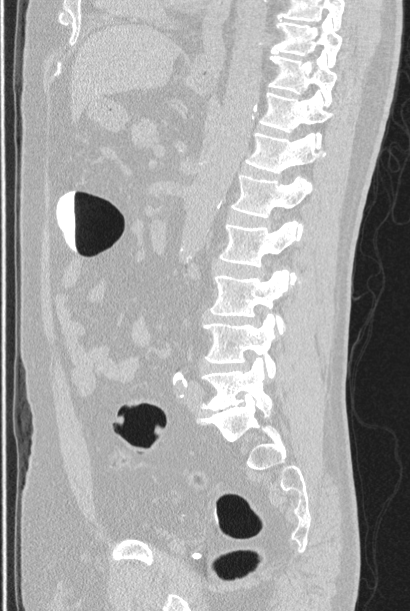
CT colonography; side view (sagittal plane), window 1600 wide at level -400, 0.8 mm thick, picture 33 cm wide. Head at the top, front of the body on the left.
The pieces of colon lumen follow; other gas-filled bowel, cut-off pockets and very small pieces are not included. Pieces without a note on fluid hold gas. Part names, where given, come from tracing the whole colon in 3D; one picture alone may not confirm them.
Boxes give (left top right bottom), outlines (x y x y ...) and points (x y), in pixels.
Position: prone (face down), as the fluid layers on the anterior side.
The plane lies 2 cm left of the midline. 4 separate pieces of colon lumen.
| Part | Place | Width | Content |
| --- | --- | --- | --- |
| transverse colon | (57 192 123 256) | 4.5 cm | about 25% fluid, contrast-tagged, about 810 HU, up to 18 mm deep, fluid at (57 192 78 251) |
| sigmoid colon | (115 404 165 446) | 2.5 cm | gas |
| rectum | (214 495 260 537) | 2.8 cm | about 5% fluid, tagged (320 HU), up to 5 mm deep, fluid at (214 508 219 522) |
| rectum | (215 551 257 578) | 2.0 cm | gas |